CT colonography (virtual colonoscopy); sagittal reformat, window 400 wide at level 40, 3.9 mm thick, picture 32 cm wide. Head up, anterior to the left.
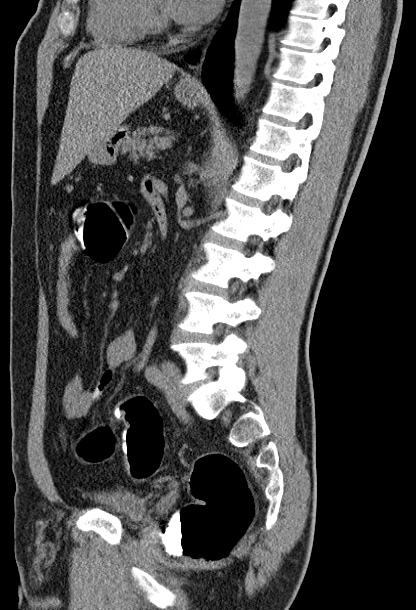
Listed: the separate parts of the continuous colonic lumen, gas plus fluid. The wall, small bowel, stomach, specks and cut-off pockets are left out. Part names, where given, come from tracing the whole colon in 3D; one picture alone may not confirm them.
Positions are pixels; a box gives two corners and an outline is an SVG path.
Patient prone (lying on the front): fluid settles along the front wall.
The plane lies 2 cm left of the midline. Colon lumen: 4 pieces.
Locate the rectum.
Outline M208 455L222 456L233 464L251 502L247 524L218 557L194 556L184 550L182 537L165 535L176 513L192 506L209 505L192 489L196 464Z, 3.8 cm wide, about 5% fluid, contrast-tagged, about 910 HU, up to 14 mm deep, fluid at x1=165 y1=511 x2=182 y2=537.
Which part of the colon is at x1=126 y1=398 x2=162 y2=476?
Sigmoid colon, 2.7 cm wide, gas, with bright residue at its wall.
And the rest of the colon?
Transverse colon, x1=72 y1=204 x2=125 y2=261, 3.4 cm wide, 20% of it is fluid, up to 14 mm deep, fluid at x1=72 y1=208 x2=89 y2=249.
Sigmoid colon, x1=80 y1=429 x2=112 y2=460, 1.9 cm wide, gas only.